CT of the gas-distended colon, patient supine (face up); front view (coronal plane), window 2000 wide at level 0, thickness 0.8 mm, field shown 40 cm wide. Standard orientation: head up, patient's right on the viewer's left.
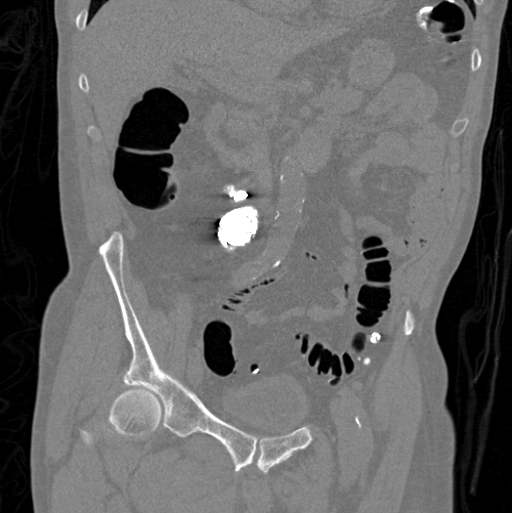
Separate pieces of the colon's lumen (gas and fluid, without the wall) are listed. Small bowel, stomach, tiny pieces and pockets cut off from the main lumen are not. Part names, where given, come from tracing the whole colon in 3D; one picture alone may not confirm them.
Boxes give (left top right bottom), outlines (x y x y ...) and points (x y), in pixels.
11 separate pieces of colon lumen.
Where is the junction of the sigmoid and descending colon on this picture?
On the patient's left, (357 286 389 326), 1.8 cm wide, no fluid; on the patient's left, (363 237 381 247), 0.7 cm wide, gas-filled, no fluid; on the patient's left, (364 248 387 258), 0.7 cm wide, gas-filled, no fluid; on the patient's left, (366 260 390 281), 1.5 cm wide, no fluid.
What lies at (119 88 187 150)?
Hepatic flexure running into the ascending colon, 3.9 cm wide, filled with gas.
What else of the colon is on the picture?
Ascending colon, on the patient's right, (114 147 172 208), 3.4 cm wide, no fluid.
Sigmoid colon, near the midline, (204 322 234 375), 2.1 cm wide, filled with gas.
Cecum near the ascending colon, near the midline, (215 207 258 250), 2.5 cm wide, fluid-filled, almost no gas, tagged bright, near 3070 HU.
Sigmoid colon, on the patient's left, outline (316 344 320 345 322 350 326 349 329 351 332 356 337 356 340 368 339 376 333 373 333 369 331 366 328 368 326 372 321 370 318 373 318 367 320 364 319 355 315 359 314 364 310 365 309 355), 1.1 cm wide, filled with gas.
Sigmoid colon, on the patient's left, (343 353 352 372), 0.7 cm wide, gas-filled, no fluid.
Splenic flexure, on the patient's left, (430 1 463 32), 1.6 cm wide, gas-filled; some tagged residue lies along the wall.